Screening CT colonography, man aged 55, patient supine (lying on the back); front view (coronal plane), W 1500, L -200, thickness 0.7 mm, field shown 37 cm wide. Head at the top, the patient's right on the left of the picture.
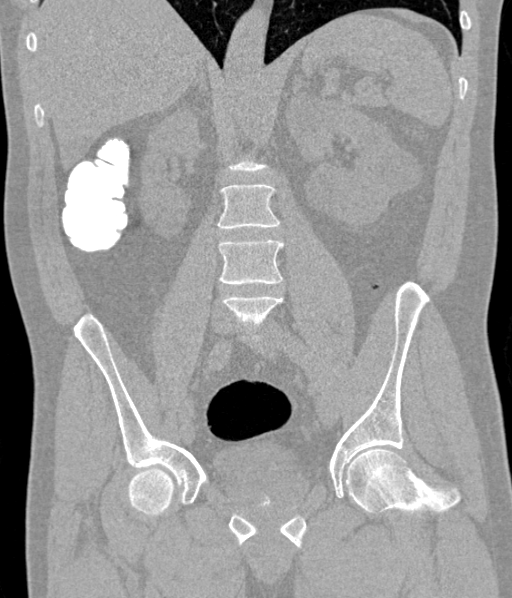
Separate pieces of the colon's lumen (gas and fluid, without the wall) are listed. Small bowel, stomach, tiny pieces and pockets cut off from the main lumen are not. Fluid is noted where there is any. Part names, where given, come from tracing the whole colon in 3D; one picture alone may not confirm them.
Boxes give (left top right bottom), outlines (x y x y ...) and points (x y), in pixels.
The open lumen of the colon shows in 2 places.
Hepatic flexure running into the ascending colon, on the patient's right, at (64 138 129 252): 3.9 cm wide, fluid-filled, almost no gas, tagged (960 HU). Sigmoid colon near the rectum, near the midline, at (207 381 290 440): 4.0 cm wide.